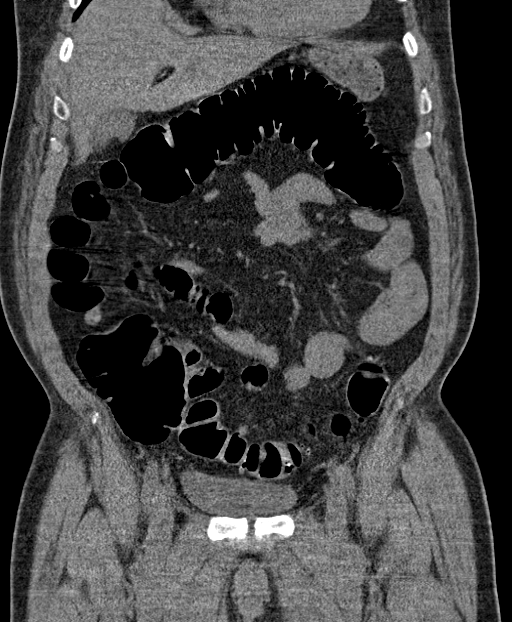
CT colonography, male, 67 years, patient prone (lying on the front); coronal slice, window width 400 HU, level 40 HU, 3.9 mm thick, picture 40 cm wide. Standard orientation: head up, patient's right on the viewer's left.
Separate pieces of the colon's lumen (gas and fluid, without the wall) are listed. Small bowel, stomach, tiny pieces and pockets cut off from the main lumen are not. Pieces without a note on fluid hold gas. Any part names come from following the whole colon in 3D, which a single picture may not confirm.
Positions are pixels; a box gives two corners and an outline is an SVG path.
9 separate pieces of colon lumen.
1. Cecum, on the patient's right: outline M138 317L143 325L138 331L141 334L156 332L148 340L139 367L147 369L170 349L178 354L182 367L180 385L184 402L178 413L179 421L163 422L160 428L166 432L157 441H143L125 432L110 404L114 396L103 397L100 388L91 382L107 377L109 371L104 369L86 376L78 361L79 351L88 354L94 347L82 344L87 337H110L127 320Z; 4.7 cm wide.
2. Transverse colon near the right colic (hepatic) flexure, across the midline: outline M285 69L289 82L298 69L304 82L309 75L323 79L321 88L338 92L337 101L343 94L354 98L350 106L360 107L354 114L363 113L361 137L372 140L367 149L377 147L399 175L400 195L392 205L382 206V198L376 207L373 201L363 204L332 183L326 174L336 157L323 165L313 155L319 135L301 148L294 133L290 140L281 137L284 123L276 126L273 116L271 132L262 123L256 126L259 136H250L248 151L235 139L223 157L216 147L201 180L195 181L184 164L189 191L165 202L142 193L121 160L141 131L154 128L176 154L173 119L188 113L201 118V103L214 97L225 109L224 94L240 100V89L248 97L245 85L251 83L256 93L257 78L267 76L273 83L274 72Z; 4.1 cm wide.
3. Sigmoid colon, on the patient's right: outline M212 423H214L212 429L215 432H225L221 445L213 456L195 452L181 440L183 431Z; 2.1 cm wide.
4. Sigmoid colon, on the patient's right: outline M209 402H211L215 408L214 413L212 415L190 421L187 420V418L190 415V411L194 406Z; 1.1 cm wide.
5. Sigmoid colon, near the midline: x1=226 y1=436 x2=244 y2=460; 1.1 cm wide.
6. Sigmoid colon, near the midline: x1=247 y1=446 x2=257 y2=468; 0.7 cm wide.
7. Sigmoid colon, near the midline: outline M269 446L274 448L278 456L279 464L277 472L275 474L270 475L262 471V467L265 464L269 454Z; 1.1 cm wide.
8. Sigmoid colon, on the patient's left: x1=335 y1=419 x2=345 y2=430; 0.7 cm wide.
9. Sigmoid-descending junction, on the patient's left: x1=349 y1=377 x2=384 y2=411; 2.3 cm wide.